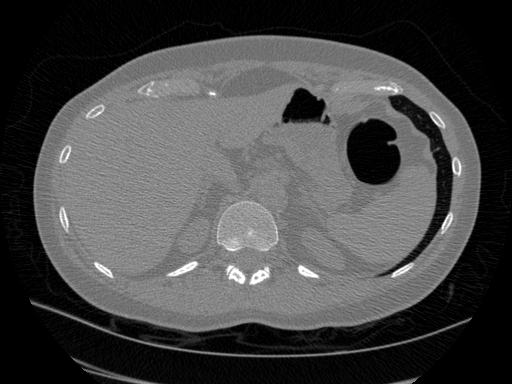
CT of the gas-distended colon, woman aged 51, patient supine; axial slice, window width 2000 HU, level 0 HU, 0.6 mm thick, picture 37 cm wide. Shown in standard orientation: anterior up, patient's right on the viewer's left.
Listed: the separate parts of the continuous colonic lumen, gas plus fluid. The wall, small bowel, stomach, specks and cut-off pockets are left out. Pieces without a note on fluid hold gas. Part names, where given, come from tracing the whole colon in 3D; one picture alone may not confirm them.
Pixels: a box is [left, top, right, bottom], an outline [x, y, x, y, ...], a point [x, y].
Height: about 15 cm above the top of the iliac crests. One piece of colon lumen.
| Part | Side | Place | Width |
| --- | --- | --- | --- |
| splenic flexure | on the patient's left | [347, 120, 399, 183] | 3.1 cm |